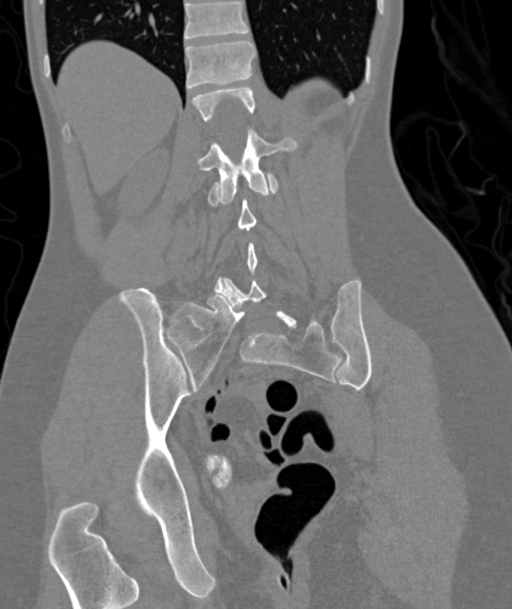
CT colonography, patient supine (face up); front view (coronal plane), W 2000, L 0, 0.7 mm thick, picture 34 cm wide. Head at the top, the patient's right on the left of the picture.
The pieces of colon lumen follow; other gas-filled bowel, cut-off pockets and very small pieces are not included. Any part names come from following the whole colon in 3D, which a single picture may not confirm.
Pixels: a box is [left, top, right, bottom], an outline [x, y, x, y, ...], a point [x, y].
The open lumen of the colon shows in 3 places.
1. Rectum: outline [305, 463, 318, 464, 327, 470, 334, 488, 319, 511, 297, 532, 286, 549, 286, 555, 281, 557, 267, 550, 258, 540, 256, 523, 270, 497, 293, 493, 289, 486, 279, 485, 281, 470, 292, 464]; 2.9 cm wide; gas only.
2. Upper rectum or lowest sigmoid colon, near the midline: [267, 380, 296, 410]; 1.9 cm wide; filled with gas.
3. Sigmoid colon, on the patient's left: outline [304, 412, 321, 412, 319, 415, 331, 435, 332, 446, 329, 450, 321, 448, 312, 433, 304, 433, 301, 436, 302, 443, 297, 451, 289, 454, 282, 448, 282, 441, 289, 424, 294, 418]; 1.5 cm wide; filled with gas.